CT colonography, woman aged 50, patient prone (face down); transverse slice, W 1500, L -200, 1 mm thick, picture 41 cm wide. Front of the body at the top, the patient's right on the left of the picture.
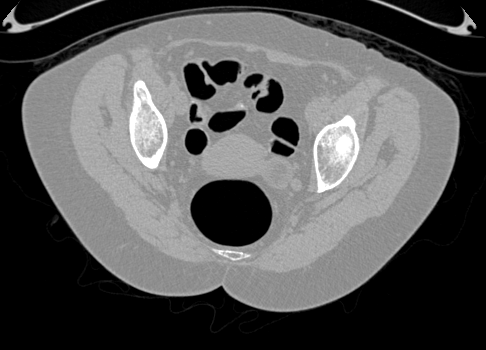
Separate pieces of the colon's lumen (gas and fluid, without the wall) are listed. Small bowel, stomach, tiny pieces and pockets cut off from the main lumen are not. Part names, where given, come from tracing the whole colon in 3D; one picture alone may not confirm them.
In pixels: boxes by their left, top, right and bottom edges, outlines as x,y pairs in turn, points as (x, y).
Height: about 12 cm below the top of the iliac crests. Colon lumen: one piece.
1. Colonic loop, near the midline: (l=191, t=180, r=271, b=245); 5.5 cm wide; gas only.
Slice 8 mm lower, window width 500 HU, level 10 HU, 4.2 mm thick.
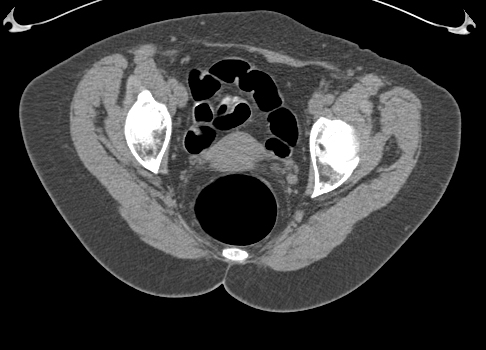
One piece of colon lumen.
1. Colonic loop, near the midline: (l=205, t=176, r=275, b=244); 5.7 cm wide; gas only.
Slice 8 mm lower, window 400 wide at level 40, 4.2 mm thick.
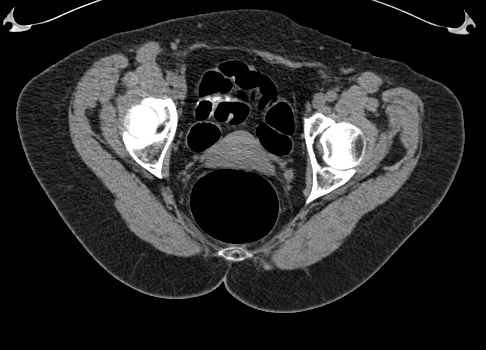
The open lumen of the colon shows in one place.
1. Colonic loop, across the midline: (l=192, t=171, r=277, b=242); 5.8 cm wide; gas-filled, no fluid.